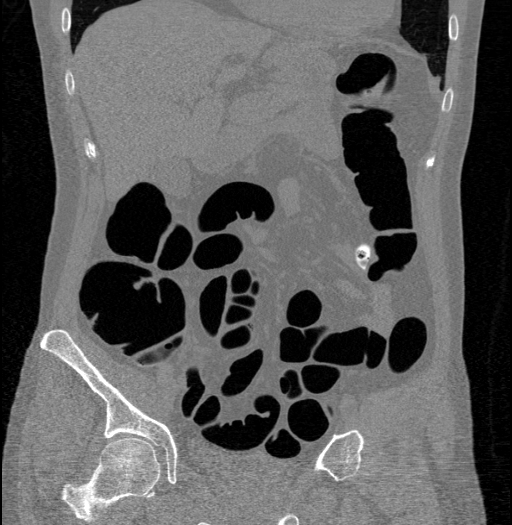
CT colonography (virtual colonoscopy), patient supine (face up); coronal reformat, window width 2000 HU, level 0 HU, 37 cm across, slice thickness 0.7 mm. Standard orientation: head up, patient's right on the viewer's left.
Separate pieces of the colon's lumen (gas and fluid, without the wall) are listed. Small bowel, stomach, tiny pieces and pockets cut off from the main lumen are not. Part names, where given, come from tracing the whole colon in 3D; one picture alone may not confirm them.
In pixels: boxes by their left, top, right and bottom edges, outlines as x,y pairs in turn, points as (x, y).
9 separate pieces of colon lumen.
1. Ascending colon near the cecum, on the patient's right: (l=80, t=262, r=184, b=354); 3.9 cm wide; filled with gas.
2. Hepatic flexure, on the patient's right: (l=106, t=183, r=170, b=262); 3.8 cm wide; gas only.
3. Cecum near the ascending colon, on the patient's right: outline (178,338,180,339,179,343,174,347,173,351,160,362,152,365,140,365,133,361,135,357,142,353,145,353,155,348,164,347,166,344,169,343,174,347,175,346,173,341); 1.1 cm wide; both gas and fluid.
4. Transverse colon near the hepatic flexure, on the patient's right: (l=158, t=226, r=191, b=269); 1.9 cm wide; gas only.
5. Sigmoid colon, on the patient's left: (l=288, t=399, r=328, b=440); 2.6 cm wide; gas only.
6. Left colic (splenic) flexure, on the patient's left: outline (365,53,382,54,391,60,394,66,391,84,389,82,392,77,389,69,378,81,369,87,349,93,339,90,337,87,339,75,347,72,354,60); 2.2 cm wide; no fluid.
7. Transverse colon near the left colic (splenic) flexure, on the patient's left: (l=342, t=109, r=411, b=229); 3.7 cm wide; gas only.
8. Transverse colon, on the patient's left: outline (410,233,415,234,416,243,409,260,398,269,390,268,383,271,377,279,370,279,368,276,369,269,379,260,375,247,377,237); 2.3 cm wide; filled with gas.
9. Sigmoid colon near the descending colon, on the patient's left: (l=389, t=317, r=425, b=371); 2.5 cm wide; filled with gas.